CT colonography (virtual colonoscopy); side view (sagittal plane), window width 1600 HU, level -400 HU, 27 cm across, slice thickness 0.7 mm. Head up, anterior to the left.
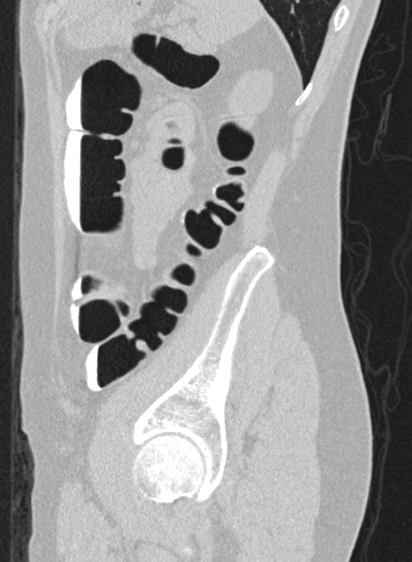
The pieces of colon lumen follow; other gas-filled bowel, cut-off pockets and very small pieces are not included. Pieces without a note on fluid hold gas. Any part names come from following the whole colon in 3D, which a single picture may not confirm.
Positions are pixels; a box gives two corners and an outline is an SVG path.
Position: prone, as the fluid layers on the front side.
The plane lies 8 cm left of the midline. 10 separate pieces of colon lumen.
Transverse colon at x1=64 y1=61 x2=140 y2=230: 3.5 cm wide, fluid fills about 20%, contrast-tagged, about 920 HU, up to 14 mm deep, fluid at x1=64 y1=80 x2=84 y2=225. Transverse colon at x1=71 y1=300 x2=119 y2=342: 2.5 cm wide, about 10% fluid, tagged bright, near 740 HU, up to 7 mm deep, fluid at x1=71 y1=302 x2=81 y2=326. Transverse colon at x1=72 y1=277 x2=90 y2=295: 0.9 cm wide, 55% of it is fluid, contrast-tagged, about 780 HU, up to 7 mm deep, fluid at x1=72 y1=280 x2=81 y2=295. Sigmoid colon near the descending colon at outline M162 287L185 294V306L180 312L167 306L164 308L176 317L172 329L167 334L156 332L160 343L154 349L143 338H136L134 346L144 354L143 357L131 369L105 385L89 386L86 361L93 348L122 335L128 341L134 338L136 333L129 326L141 318L144 305L154 302L156 292Z: 2.4 cm wide, about 10% fluid, contrast-tagged, about 950 HU, up to 9 mm deep, fluid at x1=86 y1=345 x2=99 y2=387. Descending colon running into the left colic (splenic) flexure at outline M142 34L153 35L156 47L161 38H164L173 41L190 55L214 57L218 62L217 70L198 87L191 88L174 83L135 53L134 40Z: 2.1 cm wide. Transverse colon at x1=163 y1=147 x2=182 y2=168: 1.2 cm wide. Junction of the sigmoid and descending colon at x1=173 y1=265 x2=193 y2=284: 1.1 cm wide. Descending colon at outline M207 202H212L234 215L232 222L226 224L216 213H209L213 222L220 227L218 239L212 247L203 246L194 239L187 230L185 222L186 215L190 210L199 214L207 208Z: 1.7 cm wide. Descending colon at outline M230 184L239 186L242 192V194L235 201L236 203L243 204L238 211L230 205L224 198L217 196V190L219 187Z: 1.1 cm wide. Descending colon at x1=218 y1=124 x2=252 y2=160: 2.0 cm wide.